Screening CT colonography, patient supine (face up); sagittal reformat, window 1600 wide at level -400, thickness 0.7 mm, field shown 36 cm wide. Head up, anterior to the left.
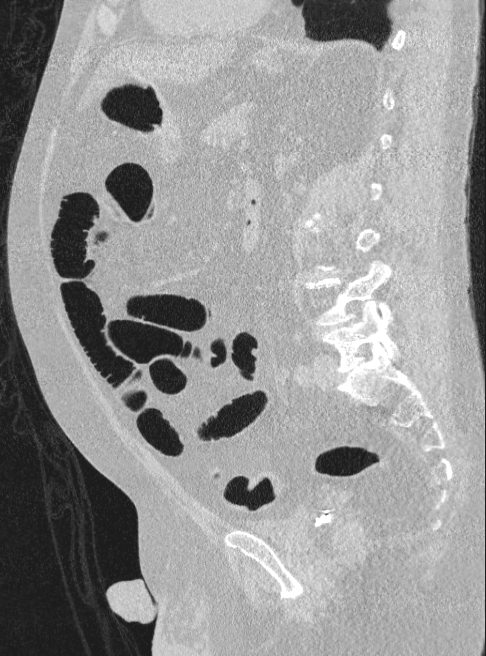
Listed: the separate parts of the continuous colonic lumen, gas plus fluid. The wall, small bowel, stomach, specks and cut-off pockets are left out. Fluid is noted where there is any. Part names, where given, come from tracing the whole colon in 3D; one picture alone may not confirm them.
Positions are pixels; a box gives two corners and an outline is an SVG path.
The plane lies 3 cm left of the midline. The open lumen of the colon shows in 3 places.
| Part | Place | Width |
| --- | --- | --- |
| colonic loop | x1=106 y1=164 x2=152 y2=221 | 3.0 cm |
| colonic loop | outline M239 476H242L247 480L245 488L249 492L267 478L269 485L271 486L273 499L261 505L259 504L254 509L249 508L244 503H234L227 499L224 494H226V489L229 488L227 485L230 486L231 480Z | 1.5 cm |
| colonic loop | x1=316 y1=447 x2=378 y2=475 | 2.1 cm |